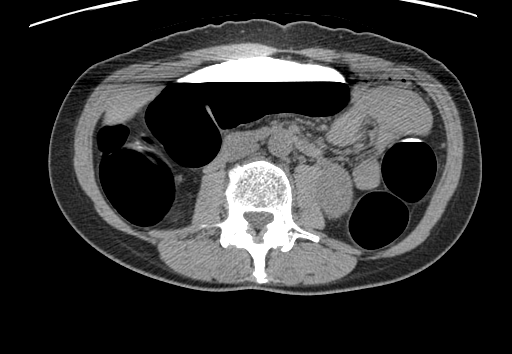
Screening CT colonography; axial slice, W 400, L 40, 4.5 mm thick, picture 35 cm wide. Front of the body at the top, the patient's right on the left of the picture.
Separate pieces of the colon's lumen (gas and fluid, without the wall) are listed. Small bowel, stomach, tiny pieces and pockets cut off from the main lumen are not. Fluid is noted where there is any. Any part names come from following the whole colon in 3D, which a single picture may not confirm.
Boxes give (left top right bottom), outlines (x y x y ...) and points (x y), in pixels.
Position: prone (lying on the front), as the fluid layers on the front side.
Level: about 6 cm above the top of the iliac crests. Colon lumen: 5 pieces.
Ascending colon, on the patient's right, at (101 127 126 149): 1.1 cm wide. Ascending colon near the right colic (hepatic) flexure, on the patient's right, at (101 151 172 224): 3.7 cm wide. Transverse colon near the right colic (hepatic) flexure, across the midline, at outline (259 57 317 65 337 72 346 90 343 104 328 114 274 111 223 127 203 97 202 108 219 136 218 149 200 165 177 161 147 122 151 103 175 81 196 71 231 60): 4.2 cm wide, 25% of it is fluid, tagged bright, near 920 HU, up to 19 mm deep, fluid at (175 57 343 84). Descending colon, on the patient's left, at (350 193 407 247): 3.3 cm wide. Transverse colon near the left colic (splenic) flexure, on the patient's left, at (383 139 434 199): 3.5 cm wide, a trace of fluid.